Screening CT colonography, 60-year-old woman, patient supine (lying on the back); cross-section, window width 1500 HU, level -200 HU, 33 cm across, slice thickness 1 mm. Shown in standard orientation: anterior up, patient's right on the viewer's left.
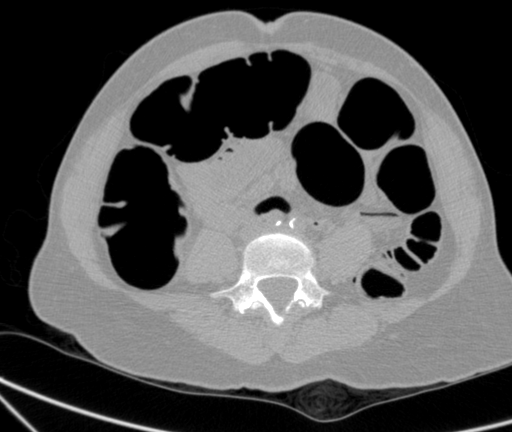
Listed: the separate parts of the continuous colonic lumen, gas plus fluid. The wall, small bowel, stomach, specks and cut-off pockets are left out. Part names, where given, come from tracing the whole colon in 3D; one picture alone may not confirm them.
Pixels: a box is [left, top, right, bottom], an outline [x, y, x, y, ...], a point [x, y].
The slice lies about 1 cm above the iliac crests. Colon lumen: 9 pieces.
Ascending colon, on the patient's right, at [99, 146, 185, 288]: 3.9 cm wide, no fluid. Transverse colon, on the patient's right, at outline [276, 51, 299, 56, 309, 68, 306, 89, 282, 128, 274, 129, 274, 122, 269, 120, 267, 133, 247, 137, 234, 135, 225, 125, 226, 137, 220, 139, 217, 149, 192, 161, 169, 154, 170, 143, 160, 145, 133, 134, 131, 119, 138, 106, 165, 82, 189, 78, 188, 87, 178, 95, 179, 104, 189, 112, 203, 71, 239, 58, 251, 66, 250, 56, 258, 53, 265, 53, 271, 62]: 4.2 cm wide, filled with gas. Sigmoid colon, on the patient's left, at [292, 123, 363, 205]: 4.0 cm wide, gas only. Transverse colon, on the patient's left, at [338, 78, 413, 148]: 3.8 cm wide, gas only. Descending colon, on the patient's left, at [362, 270, 402, 296]: 1.5 cm wide, gas only. Sigmoid colon, on the patient's left, at [377, 146, 433, 212]: 3.2 cm wide, gas-filled, no fluid. Descending colon, on the patient's left, at [395, 248, 418, 269]: 0.7 cm wide, gas only. Descending colon, on the patient's left, at [407, 240, 435, 261]: 1.0 cm wide, no fluid. Sigmoid-descending junction, on the patient's left, at [412, 212, 440, 240]: 1.6 cm wide, gas only.